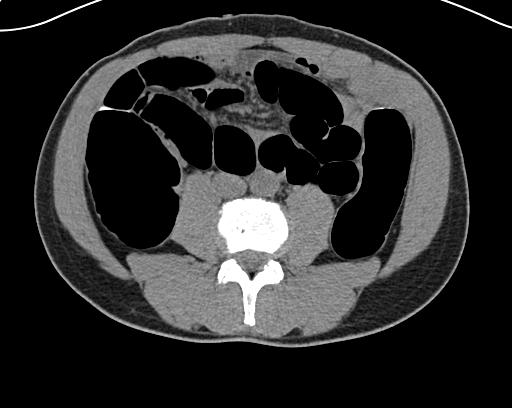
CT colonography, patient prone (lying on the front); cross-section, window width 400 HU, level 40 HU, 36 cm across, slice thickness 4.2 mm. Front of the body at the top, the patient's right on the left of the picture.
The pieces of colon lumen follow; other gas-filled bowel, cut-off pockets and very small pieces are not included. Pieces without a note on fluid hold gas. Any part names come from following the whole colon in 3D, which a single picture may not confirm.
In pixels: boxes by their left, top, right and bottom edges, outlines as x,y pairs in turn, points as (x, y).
Level: about 1 cm above the top of the iliac crests. The open lumen of the colon shows in 2 places.
1. Colonic loop, on the patient's right: (l=87, t=111, r=178, b=246); 5.1 cm wide.
2. Colonic loop, on the patient's left: outline (386,110,397,112,408,131,410,151,402,193,386,231,381,234,381,242,366,253,345,256,334,247,334,225,340,210,363,184,367,120,373,112); 3.4 cm wide.
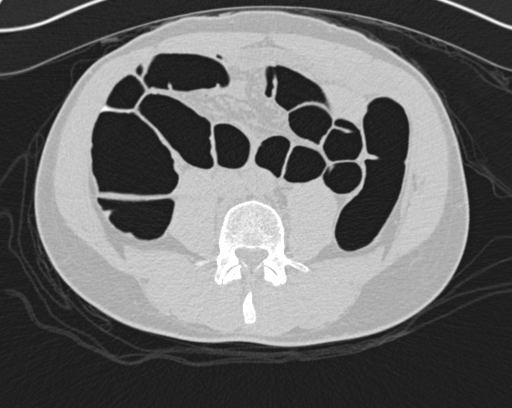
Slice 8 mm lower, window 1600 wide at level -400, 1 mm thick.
The open lumen of the colon shows in 3 places.
1. Colonic loop, on the patient's right: (l=92, t=112, r=177, b=194); 4.9 cm wide.
2. Colonic loop, on the patient's right: (l=98, t=198, r=173, b=239); 2.6 cm wide.
3. Colonic loop, on the patient's left: outline (378,98,398,104,408,124,400,188,372,239,355,249,344,249,335,234,340,214,364,186,365,161,379,158,368,152,364,130,368,106); 3.1 cm wide.
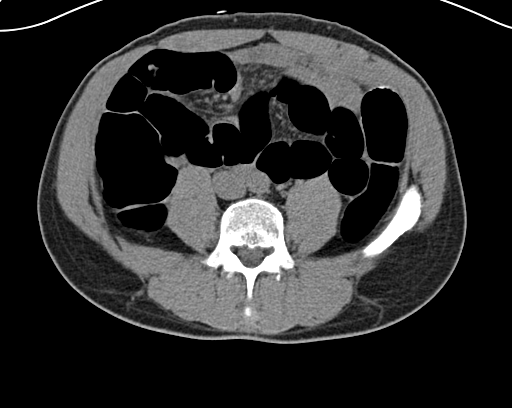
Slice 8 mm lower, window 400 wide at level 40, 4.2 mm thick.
Colon lumen: 4 pieces.
1. Colonic loop, on the patient's right: (l=97, t=114, r=176, b=206); 4.3 cm wide.
2. Colonic loop, on the patient's right: (l=122, t=206, r=163, b=226); 1.4 cm wide.
3. Colonic loop, on the patient's left: outline (375,166,389,167,395,171,392,193,380,214,364,232,355,237,348,236,343,228,346,212,354,201,369,190); 2.1 cm wide.
4. Colonic loop, on the patient's left: (l=362, t=90, r=405, b=160); 2.9 cm wide.